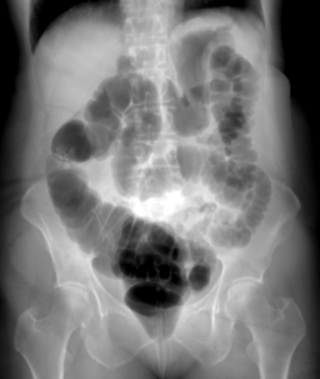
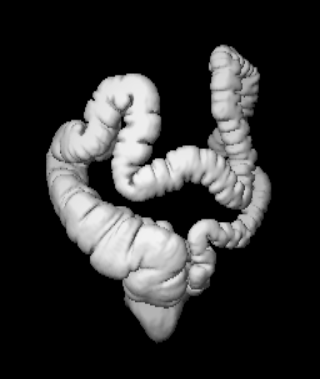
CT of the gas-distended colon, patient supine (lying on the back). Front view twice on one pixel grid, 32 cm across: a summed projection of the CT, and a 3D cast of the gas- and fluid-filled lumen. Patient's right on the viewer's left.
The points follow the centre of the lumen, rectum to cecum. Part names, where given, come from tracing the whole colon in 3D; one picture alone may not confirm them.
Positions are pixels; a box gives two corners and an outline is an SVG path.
Rectum: (x=156, y=333) to (x=147, y=302) to (x=162, y=295) to (x=176, y=286).
Rectosigmoid region: (x=176, y=286) to (x=146, y=268) to (x=136, y=258).
Sigmoid colon: (x=136, y=258) to (x=172, y=260) to (x=196, y=252) to (x=163, y=242) to (x=136, y=233) to (x=127, y=240) to (x=119, y=270) to (x=138, y=277) to (x=164, y=271) to (x=190, y=278) to (x=202, y=279) to (x=199, y=277) to (x=199, y=249) to (x=217, y=233) to (x=244, y=236) to (x=250, y=222).
Junction of the sigmoid and descending colon: (x=250, y=222) to (x=262, y=186) to (x=236, y=181) to (x=222, y=172).
Descending colon: (x=222, y=172) to (x=225, y=135) to (x=244, y=103) to (x=247, y=75).
Left colic (splenic) flexure: (x=247, y=75) to (x=225, y=58) to (x=225, y=79) to (x=224, y=90).
Transverse colon: (x=224, y=90) to (x=231, y=127) to (x=242, y=164) to (x=237, y=199) to (x=214, y=173) to (x=181, y=167) to (x=148, y=186) to (x=123, y=174) to (x=137, y=137) to (x=145, y=100) to (x=114, y=96) to (x=102, y=132) to (x=89, y=147).
Hepatic flexure: (x=89, y=147) to (x=72, y=141) to (x=69, y=159).
Ascending colon: (x=69, y=159) to (x=65, y=185) to (x=77, y=210) to (x=103, y=236).
Cecum-ascending junction: (x=103, y=236) to (x=138, y=247).
Cecum: (x=138, y=247) to (x=156, y=271).
The colon measures 181 cm along its middle. Lumen volume: 1,230 mL gas, 50 mL fluid. Most fluid lies in the ascending colon (30 mL). Widest in the cecum, 4.6 cm. The splenic flexure is 11 cm and the hepatic flexure 3 cm above the top of the iliac crests. The transverse colon dips 2 cm below the top of the iliac crests.